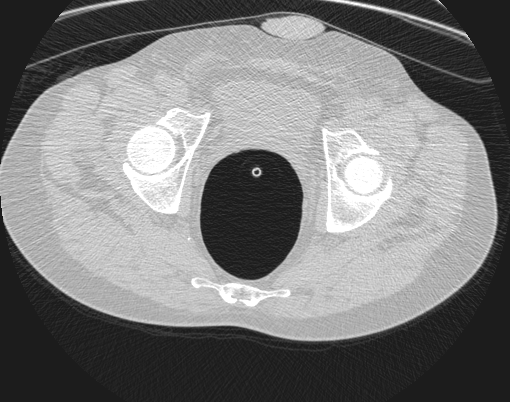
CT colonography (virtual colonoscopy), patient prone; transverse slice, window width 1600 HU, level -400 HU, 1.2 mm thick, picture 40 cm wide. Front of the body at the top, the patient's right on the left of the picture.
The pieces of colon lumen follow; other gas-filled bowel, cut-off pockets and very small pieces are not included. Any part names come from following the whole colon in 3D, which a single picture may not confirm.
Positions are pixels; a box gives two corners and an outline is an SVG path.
The slice lies about 13 cm below the top of the iliac crests. One piece of colon lumen.
1. Rectum, near the midline: x1=200 y1=150 x2=302 y2=278; 7.8 cm wide; gas-filled, no fluid.
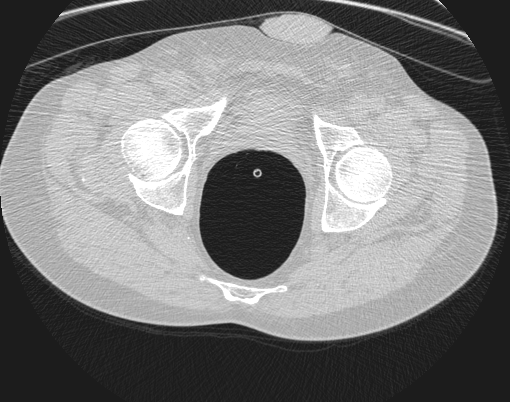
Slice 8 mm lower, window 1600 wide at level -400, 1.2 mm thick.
The open lumen of the colon shows in one place.
1. Rectum, near the midline: x1=200 y1=150 x2=304 y2=278; 8.0 cm wide; filled with gas.
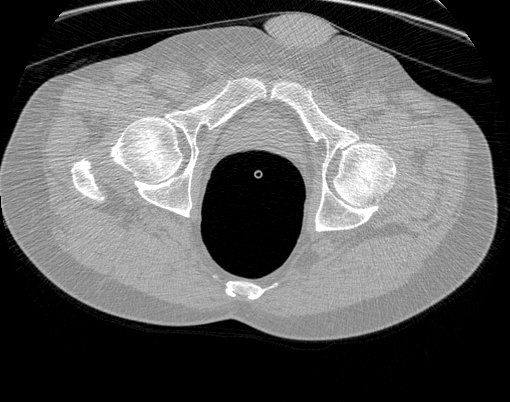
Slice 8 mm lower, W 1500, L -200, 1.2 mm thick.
Colon lumen: one piece.
1. Rectum, near the midline: x1=201 y1=151 x2=304 y2=277; 7.8 cm wide; no fluid.